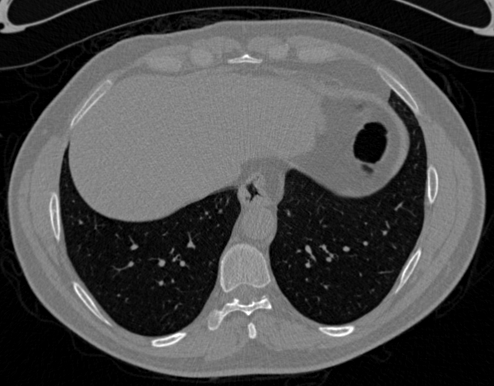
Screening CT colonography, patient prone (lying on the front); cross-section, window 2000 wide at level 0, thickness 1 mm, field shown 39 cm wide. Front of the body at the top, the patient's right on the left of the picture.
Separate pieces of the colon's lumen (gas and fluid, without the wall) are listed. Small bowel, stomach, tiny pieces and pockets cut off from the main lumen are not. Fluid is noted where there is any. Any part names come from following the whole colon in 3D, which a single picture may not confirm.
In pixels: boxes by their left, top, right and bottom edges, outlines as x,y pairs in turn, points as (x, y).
The slice lies about 24 cm above the iliac crests. One piece of colon lumen.
1. Left colic (splenic) flexure, on the patient's left: (l=354, t=123, r=385, b=162); 2.3 cm wide.